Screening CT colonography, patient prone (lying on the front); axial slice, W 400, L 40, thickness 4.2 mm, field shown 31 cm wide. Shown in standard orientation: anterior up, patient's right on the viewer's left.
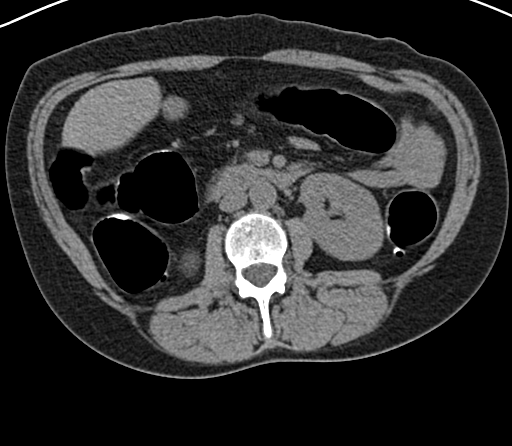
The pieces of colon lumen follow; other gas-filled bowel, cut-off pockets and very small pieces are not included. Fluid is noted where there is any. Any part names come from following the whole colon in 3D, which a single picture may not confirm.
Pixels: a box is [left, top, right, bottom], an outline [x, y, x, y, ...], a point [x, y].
The slice lies about 6 cm above the top of the iliac crests. The open lumen of the colon shows in 6 places.
| Part | Side | Place | Width |
| --- | --- | --- | --- |
| transverse colon | on the patient's right | [53, 158, 82, 204] | 1.6 cm |
| ascending colon near the right colic (hepatic) flexure | on the patient's right | [95, 220, 166, 291] | 3.4 cm |
| transverse colon | on the patient's right | [119, 177, 133, 207] | 0.8 cm |
| transverse colon near the right colic (hepatic) flexure | on the patient's right | [137, 153, 196, 221] | 3.1 cm |
| transverse colon | on the patient's left | outline [291, 92, 332, 92, 362, 101, 389, 120, 393, 128, 392, 140, 382, 150, 354, 147, 327, 131, 316, 131, 300, 121, 282, 117, 276, 104] | 2.8 cm |
| descending colon | on the patient's left | [391, 193, 434, 241] | 2.2 cm |